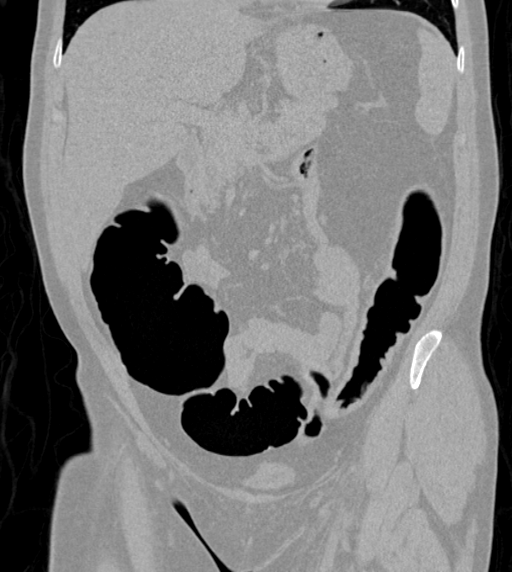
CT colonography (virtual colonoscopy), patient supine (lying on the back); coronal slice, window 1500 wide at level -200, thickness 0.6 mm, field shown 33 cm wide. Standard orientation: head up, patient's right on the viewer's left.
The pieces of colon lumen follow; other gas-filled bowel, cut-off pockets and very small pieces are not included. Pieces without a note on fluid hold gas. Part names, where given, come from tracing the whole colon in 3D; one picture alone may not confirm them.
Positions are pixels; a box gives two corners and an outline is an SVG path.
3 separate pieces of colon lumen.
1. Loop of colon, on the patient's right: outline M157 203L170 213L177 232L172 242L160 238L166 252L154 255L159 260L165 258V265L172 261L181 272L183 284L172 299L177 301L188 286H198L212 301V311H222L227 318L223 365L216 379L209 386L178 395L158 391L129 374L91 286L94 254L105 229L120 228L115 218L122 213H149L150 206Z; 5.9 cm wide.
2. Loop of colon, near the midline: x1=182 y1=376 x2=306 y2=455; 3.1 cm wide.
3. Loop of colon, on the patient's left: outline M418 192L431 202L440 226L435 279L425 294L413 296L419 312L408 319L406 332L394 333L393 344L378 359L380 369L371 381L362 383L359 396H353L342 406L345 399L338 396L359 364L367 314L374 306L376 292L384 281L398 278L393 259L403 227L404 206Z; 2.9 cm wide.